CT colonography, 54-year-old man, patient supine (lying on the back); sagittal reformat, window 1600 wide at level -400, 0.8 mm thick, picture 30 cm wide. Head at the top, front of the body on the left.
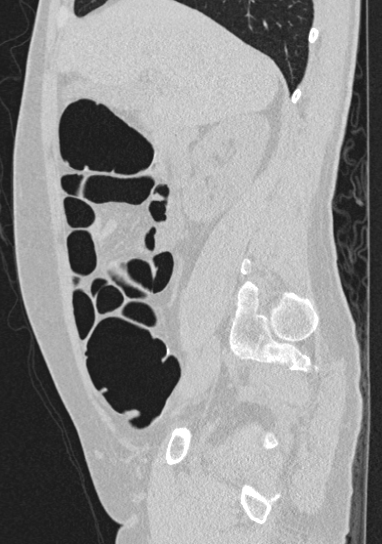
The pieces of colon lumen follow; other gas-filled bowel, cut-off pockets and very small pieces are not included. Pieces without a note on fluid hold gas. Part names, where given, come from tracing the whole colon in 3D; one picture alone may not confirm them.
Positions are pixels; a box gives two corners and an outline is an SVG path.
The plane lies 5 cm right of the midline. The open lumen of the colon shows in 3 places.
1. Loop of colon: x1=59 y1=99 x2=152 y2=173; 4.7 cm wide.
2. Loop of colon: outline M107 318L146 330L152 339L165 346L161 363L172 355L179 367V377L160 412L142 427L130 421L141 412L135 408L115 410L103 394L108 388L98 389L87 367L88 341L98 324Z; 5.3 cm wide.
3. Loop of colon: x1=123 y1=302 x2=155 y2=325; 1.5 cm wide.